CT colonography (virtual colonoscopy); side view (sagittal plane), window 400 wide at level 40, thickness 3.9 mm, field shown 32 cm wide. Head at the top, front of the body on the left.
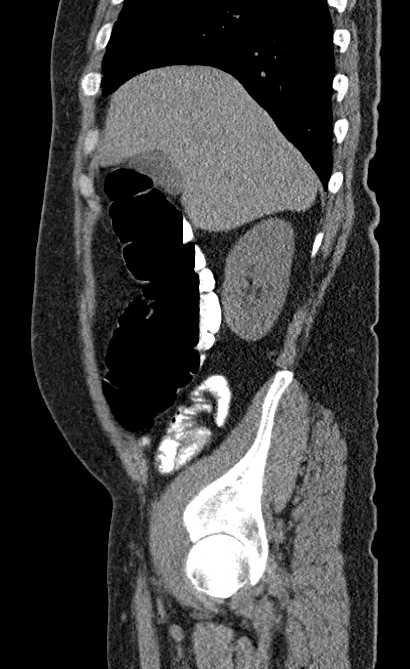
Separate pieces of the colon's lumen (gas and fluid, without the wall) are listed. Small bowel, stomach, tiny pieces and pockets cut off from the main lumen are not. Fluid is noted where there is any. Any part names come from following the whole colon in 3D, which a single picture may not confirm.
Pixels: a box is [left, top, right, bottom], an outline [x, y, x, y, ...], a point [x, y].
Patient supine: fluid settles along the posterior wall.
The plane lies 9 cm right of the midline. Colon lumen: 3 pieces.
1. Hepatic flexure: [106, 170, 150, 198]; 2.1 cm wide.
2. Cecum near the ascending colon: outline [106, 384, 120, 392, 126, 398, 151, 412, 152, 415, 149, 422, 138, 425, 135, 428, 128, 426, 122, 421, 116, 413, 116, 409, 110, 402]; 1.8 cm wide.
3. Ascending colon near the cecum: outline [153, 191, 189, 225, 191, 238, 181, 244, 196, 246, 201, 253, 203, 266, 211, 271, 214, 280, 212, 291, 218, 298, 221, 315, 214, 344, 193, 350, 202, 354, 202, 363, 195, 371, 187, 372, 188, 379, 175, 388, 171, 401, 161, 409, 145, 404, 111, 381, 108, 377, 116, 371, 107, 364, 115, 332, 124, 327, 120, 320, 127, 308, 134, 302, 142, 303, 145, 312, 141, 319, 150, 321, 158, 311, 153, 304, 160, 301, 146, 296, 144, 290, 157, 281, 136, 277, 127, 265, 125, 249, 138, 240, 122, 241, 114, 225, 112, 205, 139, 199]; 5.9 cm wide; 15% of it is fluid, contrast-tagged, about 630 HU, up to 23 mm deep, fluid at [182, 219, 191, 242], [192, 247, 221, 350] and [197, 353, 204, 364].